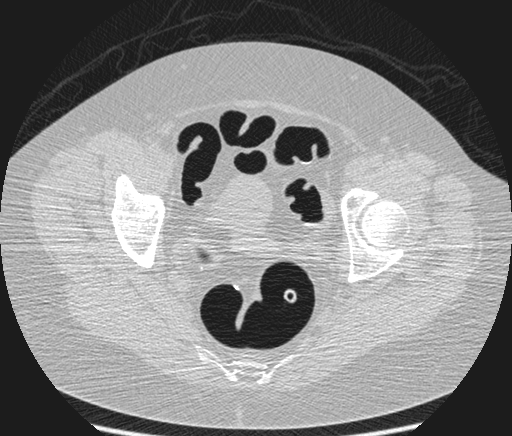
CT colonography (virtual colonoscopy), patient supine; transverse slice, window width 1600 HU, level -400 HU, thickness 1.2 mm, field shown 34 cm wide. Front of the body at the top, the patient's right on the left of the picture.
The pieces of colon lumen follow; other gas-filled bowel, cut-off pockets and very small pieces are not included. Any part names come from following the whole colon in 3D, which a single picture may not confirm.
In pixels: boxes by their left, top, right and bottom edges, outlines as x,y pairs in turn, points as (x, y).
The slice lies about 12 cm below the iliac crests. The open lumen of the colon shows in 3 places.
1. Rectum near the sigmoid colon, across the midline: outline (282,262,298,266,312,285,314,300,304,325,288,340,272,347,238,347,217,339,201,316,206,294,220,285,230,285,240,294,241,303,234,319,238,332,250,306,263,300,261,282,266,270); 3.4 cm wide; gas-filled, no fluid.
2. Sigmoid colon, on the patient's left: (l=275, t=127, r=328, b=164); 1.8 cm wide; no fluid.
3. Sigmoid colon, on the patient's left: outline (299,179,303,179,305,182,301,187,304,191,309,190,313,186,319,196,321,206,319,213,321,214,321,218,316,221,302,220,303,213,294,211,290,206,294,203,296,198,293,194,286,195,286,189); 1.6 cm wide; filled with gas.